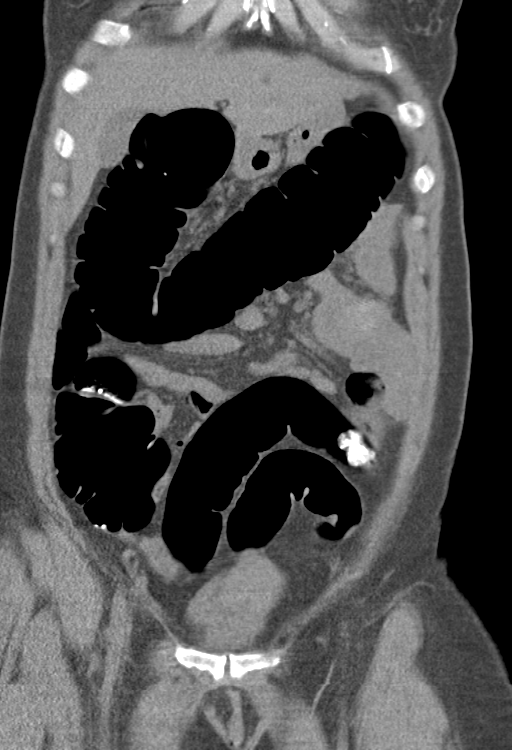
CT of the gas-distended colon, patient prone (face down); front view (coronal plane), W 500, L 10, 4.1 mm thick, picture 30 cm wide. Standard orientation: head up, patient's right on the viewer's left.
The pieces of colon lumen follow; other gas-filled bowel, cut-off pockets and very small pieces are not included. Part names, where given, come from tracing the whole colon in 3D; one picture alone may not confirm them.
Positions are pixels; a box gives two corners and an outline is an SVG path.
Colon lumen: 5 pieces.
1. Cecum, on the patient's right: x1=57 y1=396 x2=167 y2=529; 4.3 cm wide; gas only.
2. Transverse colon running into the hepatic flexure, across the midline: outline M187 109L217 113L230 130L232 148L216 178L160 172L199 200L191 207L167 206L184 220L171 227L175 239L161 264L145 265L156 272L149 296L153 321L160 315L162 284L177 266L203 253L262 191L274 189L288 201L279 183L291 169L303 165L319 176L308 158L327 147L334 131L350 128L370 141L356 124L380 117L394 135L399 171L385 192L376 194V207L368 209L361 229L341 250L332 248L322 268L270 289L261 286L214 326L179 338H128L102 326L96 307L83 300L76 272L87 260L79 256L80 239L88 234L94 210L109 211L101 198L112 189V173L126 171L127 158L139 172L157 168L146 125L132 144L139 124L148 115L164 119Z; 4.8 cm wide; gas only.
3. Cecum-ascending junction, on the patient's right: x1=78 y1=357 x2=130 y2=402; 2.1 cm wide; part gas, part fluid.
4. Sigmoid colon, across the midline: outline M272 378H288L312 389L343 422L344 430L359 433L363 446L355 455H348L342 448L340 453L328 443L302 438L286 422L278 439L255 451L256 458L240 475L228 502L221 509L209 508L211 514L219 516V530L208 558L193 566L174 550L165 533L175 475L186 449L205 423L226 403Z; 3.6 cm wide; about 5% fluid, contrast-tagged, about 800 HU, fluid at x1=336 y1=430 x2=363 y2=455.
5. Sigmoid colon, near the midline: outline M280 451L305 452L331 464L353 489L358 517L339 529L340 515L336 511L323 514L307 506L305 500L311 488L306 484L299 498L289 490L286 514L266 539L237 545L230 537V518L263 460Z; 2.8 cm wide; gas-filled, no fluid.